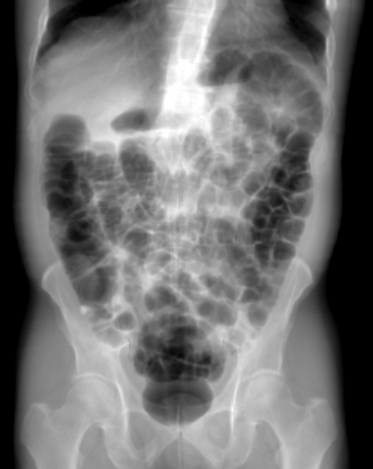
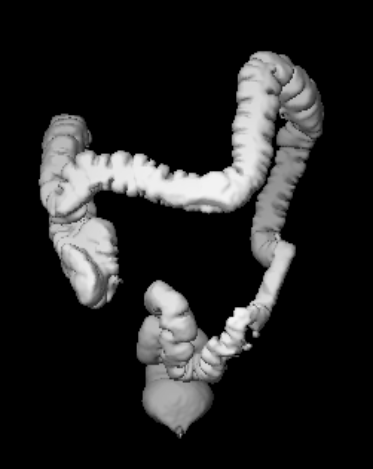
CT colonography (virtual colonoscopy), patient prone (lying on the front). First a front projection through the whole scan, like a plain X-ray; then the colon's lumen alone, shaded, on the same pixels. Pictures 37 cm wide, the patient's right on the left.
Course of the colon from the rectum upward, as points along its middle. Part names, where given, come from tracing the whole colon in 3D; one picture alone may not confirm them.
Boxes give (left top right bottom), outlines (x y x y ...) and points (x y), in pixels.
Rectum: (179 429), (177 398), (181 367), (186 352).
Rectosigmoid region: (186 352), (171 342), (151 338).
Sigmoid colon: (151 338), (181 325), (159 300), (169 301), (182 333), (172 356), (197 366), (209 372), (218 351), (236 324), (258 317), (270 290).
Sigmoid-descending junction: (270 290), (285 256), (276 253), (265 250).
Descending colon: (265 250), (266 220), (279 183), (293 148), (309 121), (292 95), (285 79).
Left colic (splenic) flexure: (285 79), (261 73), (258 97).
Transverse colon: (258 97), (252 135), (249 174), (225 199), (188 192), (151 181), (114 174), (79 188), (59 206), (53 175), (60 158).
Right colic (hepatic) flexure: (60 158), (65 132), (67 145).
Ascending colon: (67 145), (66 180), (73 215), (73 237).
Upper cecum or lowest ascending colon: (73 237), (83 255).
Cecum: (83 255), (91 285), (95 286).
Length along the centre, lowest rectum to cecum: 166 cm. Lumen volume: 1,510 mL gas, 40 mL fluid. The largest share of the fluid, 20 mL, is in the transverse colon. Widest in the rectum, 5.4 cm. The splenic flexure is 18 cm and the hepatic flexure 12 cm above the top of the iliac crests.